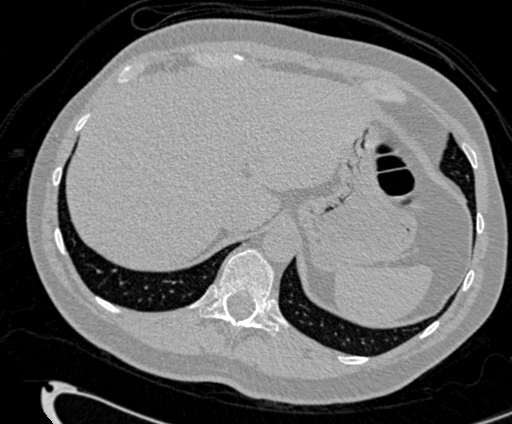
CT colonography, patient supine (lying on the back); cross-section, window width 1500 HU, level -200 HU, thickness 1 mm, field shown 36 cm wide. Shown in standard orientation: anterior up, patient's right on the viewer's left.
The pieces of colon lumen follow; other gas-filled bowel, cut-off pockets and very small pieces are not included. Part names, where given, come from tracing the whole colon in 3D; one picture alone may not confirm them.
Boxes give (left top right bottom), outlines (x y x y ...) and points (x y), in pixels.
Level: about 17 cm above the iliac crests. Colon lumen: 2 pieces.
1. Left colic (splenic) flexure, on the patient's left: (377 156 404 170); 0.9 cm wide; filled with gas.
2. Left colic (splenic) flexure, on the patient's left: (378 170 413 194); 1.7 cm wide; gas-filled, no fluid.